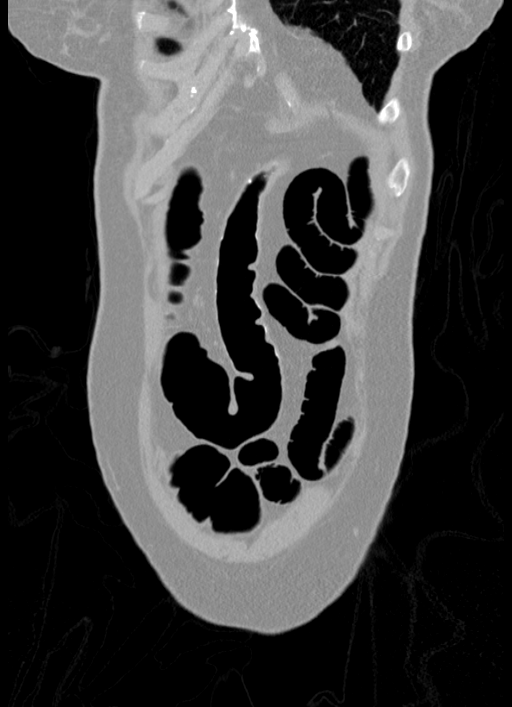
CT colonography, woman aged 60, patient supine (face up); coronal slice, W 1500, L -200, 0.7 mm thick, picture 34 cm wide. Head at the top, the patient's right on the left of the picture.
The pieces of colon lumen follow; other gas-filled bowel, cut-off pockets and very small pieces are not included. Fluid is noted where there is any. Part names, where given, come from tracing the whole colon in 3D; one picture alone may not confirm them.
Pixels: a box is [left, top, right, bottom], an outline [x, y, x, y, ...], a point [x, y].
4 separate pieces of colon lumen.
Transverse colon, near the midline, at outline [259, 176, 264, 183, 256, 202, 256, 255, 246, 268, 254, 273, 249, 297, 260, 312, 254, 324, 262, 327, 264, 341, 272, 346, 277, 359, 280, 401, 267, 429, 227, 448, 197, 437, 188, 429, 176, 416, 174, 403, 166, 397, 161, 377, 168, 343, 178, 333, 190, 333, 206, 357, 227, 376, 227, 413, 235, 415, 239, 410, 235, 378, 252, 381, 254, 375, 236, 368, 224, 341, 217, 305, 217, 276, 228, 219, 248, 186]: 3.9 cm wide, gas-filled; some tagged residue lies along the wall. Transverse colon near the hepatic flexure, on the patient's right, at [167, 173, 202, 257]: 2.2 cm wide. Transverse colon, on the patient's right, at [172, 264, 187, 283]: 0.9 cm wide. Cecum, on the patient's right, at [172, 445, 258, 531]: 3.3 cm wide.